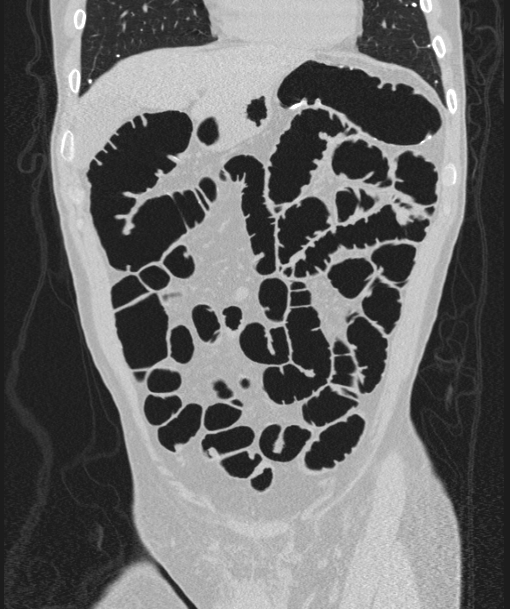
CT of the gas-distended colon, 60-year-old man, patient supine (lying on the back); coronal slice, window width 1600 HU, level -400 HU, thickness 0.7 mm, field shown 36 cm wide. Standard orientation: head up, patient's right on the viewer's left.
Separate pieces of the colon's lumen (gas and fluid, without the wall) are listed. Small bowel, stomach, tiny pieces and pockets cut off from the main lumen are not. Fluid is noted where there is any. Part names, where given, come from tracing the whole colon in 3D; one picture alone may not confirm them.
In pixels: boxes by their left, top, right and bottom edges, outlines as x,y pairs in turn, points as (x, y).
The open lumen of the colon shows in 6 places.
1. Transverse colon, on the patient's right: outline (166,111,190,120,187,145,165,156,175,164,166,172,157,168,151,187,122,191,134,203,113,217,124,220,121,234,127,236,147,200,174,200,176,192,183,196,188,190,203,217,192,227,183,217,185,232,159,259,136,270,130,264,114,267,94,223,87,173,93,160,103,164,96,156,108,152,108,143,117,149,111,138,124,124,134,129,139,116,146,127,144,114); 3.4 cm wide.
2. Cecum near the ascending colon, on the patient's right: outline (127,276,135,276,147,291,140,293,134,298,114,308,112,301,112,288); 1.6 cm wide.
3. Cecum, on the patient's right: (l=115, t=293, r=167, b=368); 3.4 cm wide.
4. Transverse colon, on the patient's right: (l=200, t=179, r=215, b=200); 0.9 cm wide.
5. Transverse colon near the left colic (splenic) flexure, on the patient's left: outline (310,60,340,69,361,70,379,80,378,89,385,84,390,84,393,92,398,84,412,88,413,95,420,95,436,109,439,126,436,131,427,131,416,143,398,144,364,131,319,97,308,103,304,96,282,106,278,91,284,79); 3.7 cm wide; gas-filled; some tagged residue lies along the wall.
6. Sigmoid colon near the descending colon, on the patient's left: outline (355,414,363,421,363,427,356,443,350,447,350,451,344,452,341,460,333,459,331,467,308,467,305,460,306,454,311,451,314,442,320,441,321,433,339,422,346,422,349,417); 2.1 cm wide.